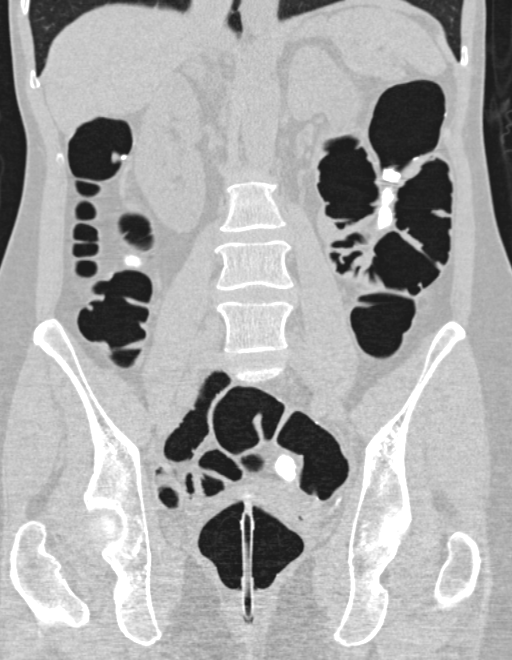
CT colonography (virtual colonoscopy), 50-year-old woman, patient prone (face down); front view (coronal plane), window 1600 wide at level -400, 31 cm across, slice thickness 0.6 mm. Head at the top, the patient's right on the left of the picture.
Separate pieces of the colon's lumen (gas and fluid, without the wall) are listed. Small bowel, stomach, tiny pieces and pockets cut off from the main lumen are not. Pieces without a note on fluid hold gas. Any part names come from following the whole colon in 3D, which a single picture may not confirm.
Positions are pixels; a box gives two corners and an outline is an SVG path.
15 separate pieces of colon lumen.
Right colic (hepatic) flexure, on the patient's right, at x1=69 y1=118 x2=131 y2=179: 2.5 cm wide. Transverse colon, on the patient's right, at x1=74 y1=224 x2=97 y2=256: 0.9 cm wide. Transverse colon near the right colic (hepatic) flexure, on the patient's right, at x1=76 y1=202 x2=94 y2=219: 1.0 cm wide. Transverse colon running into the right colic (hepatic) flexure, on the patient's right, at x1=77 y1=181 x2=98 y2=195: 0.7 cm wide. Transverse colon, on the patient's right, at x1=77 y1=261 x2=95 y2=276: 0.9 cm wide. Ascending colon near the cecum, on the patient's right, at outline M123 271H137L145 275L149 279L151 292L147 301L122 297L129 305L147 310L145 320L137 322L144 331V337L112 348L105 340H89L84 336L78 318L81 310L94 309L91 302L104 300V293L95 292L97 283L108 282Z: 2.6 cm wide. Upper cecum or lowest ascending colon, on the patient's right, at x1=113 y1=350 x2=139 y2=365: 0.9 cm wide. Rectum, near the midline, at outline M241 502L243 509L238 520L240 587H229L221 579L215 563L202 553L199 539L203 528L211 519L233 504Z: 2.5 cm wide, gas-filled; some tagged residue lies along the wall. Sigmoid colon, near the midline, at x1=214 y1=387 x2=283 y2=453: 2.3 cm wide. Rectum, near the midline, at outline M253 507L276 519L287 530L294 532L302 542L300 553L278 571L265 587H254Z: 2.5 cm wide, gas-filled; some tagged residue lies along the wall. Sigmoid colon, near the midline, at x1=275 y1=456 x2=295 y2=479: 1.1 cm wide, filled with fluid, tagged bright, near 2340 HU. Sigmoid colon, on the patient's left, at outline M297 411L331 435L346 460V477L324 499L319 497L316 490L308 493L301 487L304 455L278 442L282 428Z: 2.5 cm wide. Junction of the sigmoid and descending colon, on the patient's left, at x1=351 y1=294 x2=414 y2=356: 2.8 cm wide. Descending colon near the splenic flexure, on the patient's left, at x1=369 y1=81 x2=444 y2=181: 4.0 cm wide, fluid fills about 5%, contrast-tagged, about 1480 HU, fluid at x1=382 y1=165 x2=400 y2=181. Descending colon, on the patient's left, at x1=377 y1=188 x2=393 y2=228: 0.9 cm wide, filled with fluid, tagged (1550 HU).